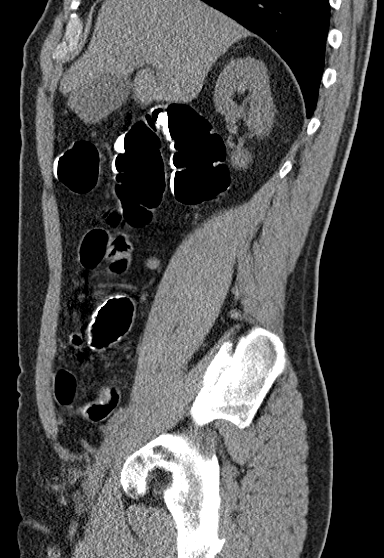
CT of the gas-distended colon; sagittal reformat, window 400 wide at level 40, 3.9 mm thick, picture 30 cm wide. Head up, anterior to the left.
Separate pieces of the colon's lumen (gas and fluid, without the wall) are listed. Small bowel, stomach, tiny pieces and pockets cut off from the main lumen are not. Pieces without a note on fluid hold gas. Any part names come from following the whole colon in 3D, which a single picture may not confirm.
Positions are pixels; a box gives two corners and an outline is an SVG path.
Position: prone (face down), as the fluid layers on the anterior side.
The plane lies 6 cm right of the midline. The open lumen of the colon shows in 3 places.
| Part | Place | Width | Content |
| --- | --- | --- | --- |
| transverse colon | x1=54 y1=142 x2=97 y2=191 | 2.9 cm | under 5% fluid, tagged bright, near 860 HU, up to 4 mm deep, fluid at x1=54 y1=161 x2=58 y2=172 |
| transverse colon near the right colic (hepatic) flexure | x1=112 y1=124 x2=163 y2=224 | 3.1 cm | 5% of it is fluid, contrast-tagged, about 1140 HU, up to 9 mm deep, fluid at x1=115 y1=134 x2=126 y2=153 and x1=112 y1=159 x2=117 y2=172 |
| right colic (hepatic) flexure running into the ascending colon | outline M175 104L203 119L208 124V134L217 135L224 148L223 159L213 160L210 165L214 169L226 168L227 185L199 202H182L171 189L172 173L189 168L183 164L172 168L171 156L181 151L171 148L176 140L167 138L163 126L153 116L154 111H159L158 115Z | 2.8 cm | fluid fills about 5%, tagged bright, near 1660 HU, fluid at x1=157 y1=110 x2=173 y2=139 and x1=170 y1=172 x2=176 y2=190 |